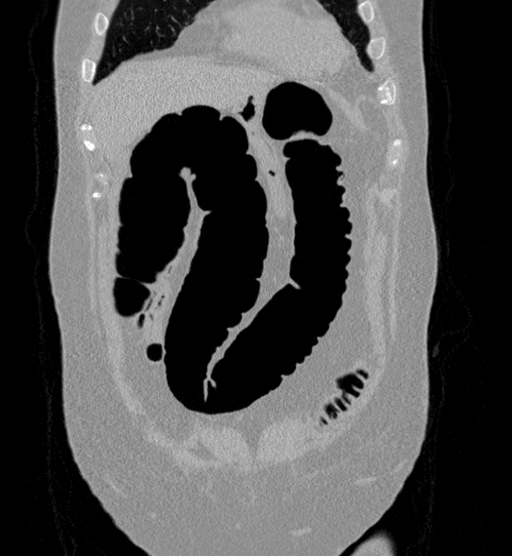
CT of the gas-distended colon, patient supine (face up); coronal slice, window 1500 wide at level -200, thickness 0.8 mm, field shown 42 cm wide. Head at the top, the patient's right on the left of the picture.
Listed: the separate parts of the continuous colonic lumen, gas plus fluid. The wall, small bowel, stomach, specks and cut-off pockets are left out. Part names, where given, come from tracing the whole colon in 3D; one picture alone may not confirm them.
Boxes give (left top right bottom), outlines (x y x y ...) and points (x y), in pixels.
3 separate pieces of colon lumen.
Transverse colon running into the ascending colon, across the midline, at outline (199 105 243 128 245 153 254 160 254 180 265 197 267 230 255 278 258 293 210 355 202 379 205 403 208 381 217 386 213 369 237 336 288 284 301 289 290 275 298 222 286 175 288 142 314 140 339 157 334 169 342 173 335 183 344 190 338 206 347 210 351 225 343 236 350 245 341 302 309 354 245 407 210 414 175 396 164 360 169 319 204 218 212 211 199 206 190 167 177 174 189 210 176 253 153 281 139 282 148 291 139 310 123 315 114 295 116 279 126 277 117 269 119 206 123 184 133 177 133 150 162 117 181 116): 5.7 cm wide, gas-filled, no fluid. Transverse colon near the left colic (splenic) flexure, on the patient's left, at (263 82 331 138): 4.0 cm wide, gas-filled, no fluid. Sigmoid colon, on the patient's left, at outline (351 375 359 379 362 384 361 387 352 383 350 384 351 388 358 393 357 396 340 387 340 383 338 381 344 377): 0.9 cm wide, gas only.